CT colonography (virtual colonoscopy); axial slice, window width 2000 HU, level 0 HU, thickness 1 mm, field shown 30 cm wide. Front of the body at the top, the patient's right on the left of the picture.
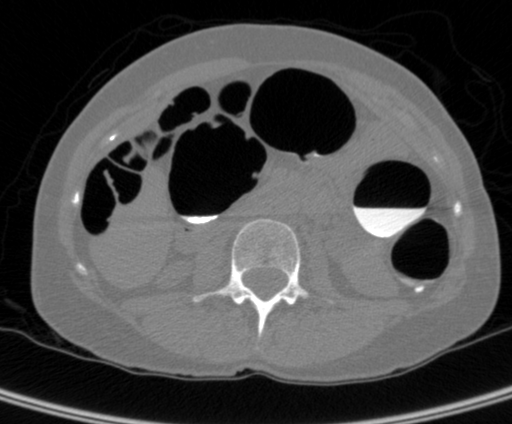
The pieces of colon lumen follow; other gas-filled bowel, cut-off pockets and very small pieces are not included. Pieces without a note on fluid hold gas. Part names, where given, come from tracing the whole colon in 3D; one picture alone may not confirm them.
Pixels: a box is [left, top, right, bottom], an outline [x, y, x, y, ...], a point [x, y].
Patient supine: fluid settles along the posterior wall.
Level: about 7 cm above the top of the iliac crests. Colon lumen: 4 pieces.
Ascending colon near the hepatic flexure, on the patient's right, at [169, 115, 265, 223]: 4.5 cm wide, about 5% fluid, tagged (1150 HU), up to 6 mm deep, fluid at [181, 213, 219, 223]. Transverse colon, near the midline, at [250, 69, 354, 155]: 4.7 cm wide. Transverse colon, on the patient's left, at [354, 161, 429, 237]: 3.8 cm wide, 40% of it is fluid, tagged (920 HU), up to 20 mm deep, fluid at [354, 204, 424, 237]. Descending colon, on the patient's left, at [392, 220, 447, 290]: 3.0 cm wide, about 10% fluid, about 170 HU, fluid at [403, 274, 433, 290].